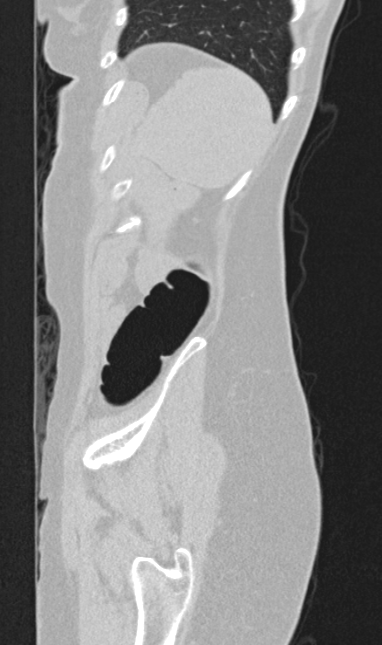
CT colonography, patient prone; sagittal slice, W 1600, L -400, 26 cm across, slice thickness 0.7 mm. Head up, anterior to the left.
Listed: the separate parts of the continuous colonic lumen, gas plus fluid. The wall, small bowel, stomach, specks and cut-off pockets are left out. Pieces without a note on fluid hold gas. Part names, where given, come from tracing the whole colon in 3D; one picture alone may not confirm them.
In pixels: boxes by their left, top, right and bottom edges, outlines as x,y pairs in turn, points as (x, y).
The plane lies 10 cm left of the midline. Colon lumen: one piece.
1. Descending colon near the sigmoid colon: outline (173,270,184,270,207,284,203,312,178,347,158,357,159,370,145,388,124,403,109,402,101,385,104,366,110,364,107,355,113,338,131,311,138,306,146,307,144,301,157,284,174,288,167,279); 3.5 cm wide.